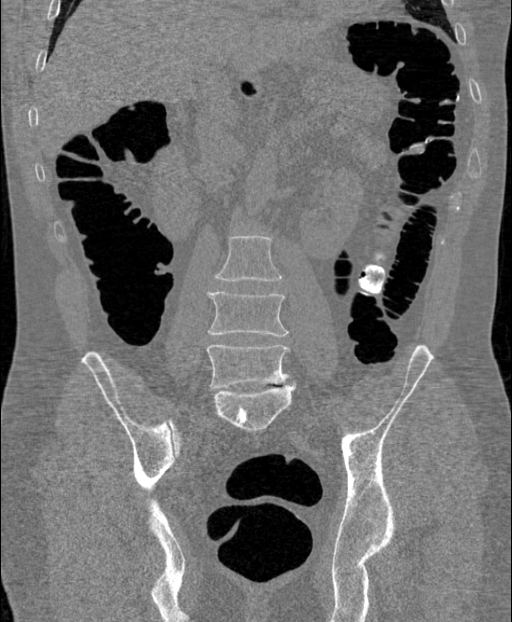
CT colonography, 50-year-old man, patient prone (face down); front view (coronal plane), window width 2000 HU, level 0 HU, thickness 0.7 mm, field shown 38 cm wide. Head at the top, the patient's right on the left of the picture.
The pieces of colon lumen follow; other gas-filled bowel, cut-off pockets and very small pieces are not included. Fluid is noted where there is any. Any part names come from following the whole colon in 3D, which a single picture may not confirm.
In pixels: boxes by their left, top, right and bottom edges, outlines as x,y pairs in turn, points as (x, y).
The open lumen of the colon shows in 10 places.
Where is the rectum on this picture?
Across the midline, (l=208, t=503, r=311, b=581), 5.0 cm wide.
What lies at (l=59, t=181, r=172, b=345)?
Cecum near the ascending colon, 4.8 cm wide.
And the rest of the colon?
Right colic (hepatic) flexure running into the ascending colon, on the patient's right, (l=56, t=155, r=101, b=177), 1.4 cm wide.
Right colic (hepatic) flexure, on the patient's right, outline (78,136,83,136,87,139,90,145,95,150,98,157,97,160,89,159,88,157,83,156,79,153,63,149,63,147,68,142), 1.3 cm wide.
Transverse colon running into the right colic (hepatic) flexure, on the patient's right, (l=92, t=101, r=169, b=162), 3.4 cm wide.
Upper rectum or lowest sigmoid colon, near the midline, (l=227, t=455, r=321, b=506), 2.9 cm wide.
Descending colon running into the splenic flexure, on the patient's left, outline (379,22,393,22,394,27,408,24,413,36,419,28,426,29,446,46,446,63,453,67,450,74,455,75,458,90,454,99,445,97,438,101,439,107,454,105,453,120,438,119,436,123,451,124,451,135,430,134,399,152,391,149,389,132,395,119,415,121,399,113,399,102,418,105,422,98,407,97,408,92,401,91,396,78,405,65,403,60,398,60,395,68,384,76,378,73,375,63,370,71,354,62,347,38,349,28,375,23,377,30), 3.5 cm wide, gas-filled; some tagged residue lies along the wall.
Descending colon, on the patient's left, outline (378,257,383,258,378,264,384,269,380,292,364,295,374,299,374,305,382,314,375,319,386,324,396,338,396,345,388,359,365,363,355,354,355,347,359,342,350,336,348,327,354,320,351,313,355,296,362,290,358,281,363,276,363,269,366,264,374,264,372,260), 2.6 cm wide, fluid fills about 25%, contrast-tagged, about 980 HU, fluid at (l=358, t=260, r=384, b=294).
Descending colon, on the patient's left, (l=398, t=140, r=455, b=193), 2.6 cm wide.
Descending colon, on the patient's left, (l=400, t=195, r=417, b=204), 0.6 cm wide.